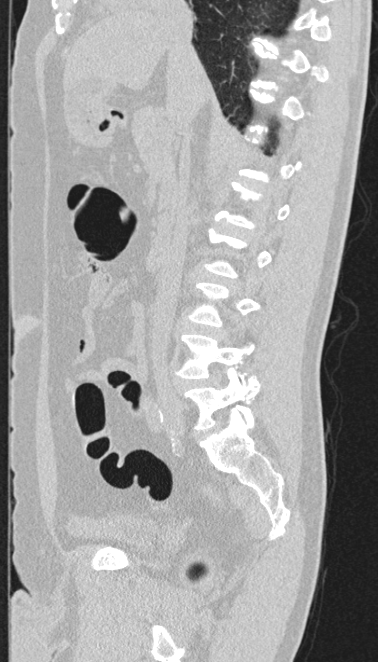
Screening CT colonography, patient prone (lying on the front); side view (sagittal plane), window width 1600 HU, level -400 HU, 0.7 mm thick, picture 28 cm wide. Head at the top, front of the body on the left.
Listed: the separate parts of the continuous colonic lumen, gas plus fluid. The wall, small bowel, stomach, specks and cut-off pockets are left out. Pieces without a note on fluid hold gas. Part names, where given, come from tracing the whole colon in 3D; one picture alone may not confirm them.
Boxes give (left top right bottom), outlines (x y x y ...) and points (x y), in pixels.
The plane lies 2 cm right of the midline. 5 separate pieces of colon lumen.
1. Loop of colon: outline (78 184 86 185 87 189 75 206 73 208 70 208 68 205 68 196 71 189); 1.0 cm wide.
2. Loop of colon: outline (95 188 109 190 122 199 124 205 118 210 122 223 127 222 131 213 135 219 133 230 124 247 113 258 105 260 96 257 101 256 98 252 86 248 88 244 79 238 75 229 78 213); 3.3 cm wide.
3. Loop of colon: (76 384 104 434); 2.1 cm wide.
4. Loop of colon: (87 438 108 457); 1.2 cm wide.
5. Loop of colon: outline (140 450 162 461 170 473 170 491 163 499 154 498 150 494 151 487 148 484 141 486 136 473 133 474 132 482 125 487 112 485 103 477 100 466 101 461 107 456 115 453 117 455 115 466 121 468 127 455); 2.1 cm wide.